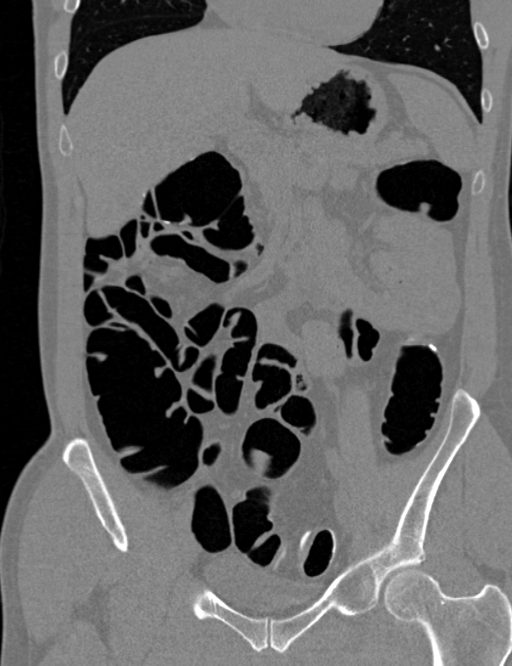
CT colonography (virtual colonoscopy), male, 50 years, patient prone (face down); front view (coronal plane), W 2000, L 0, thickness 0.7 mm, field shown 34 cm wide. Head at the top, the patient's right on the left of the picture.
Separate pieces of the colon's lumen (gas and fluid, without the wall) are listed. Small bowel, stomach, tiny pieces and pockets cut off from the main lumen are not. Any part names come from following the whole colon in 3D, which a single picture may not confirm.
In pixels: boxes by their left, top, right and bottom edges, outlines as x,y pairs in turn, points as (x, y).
The open lumen of the colon shows in 9 places.
1. Ascending colon near the cecum, on the patient's right: outline (99,328,133,331,152,351,158,352,164,364,153,368,154,377,161,377,168,368,180,386,179,399,171,402,164,416,170,418,181,407,186,413,184,424,190,417,199,422,197,464,180,483,165,485,150,478,167,468,167,464,135,472,125,468,121,459,141,451,143,446,114,449,98,407,100,395,92,392,86,362,88,357,102,362,108,356,99,350,87,351,90,334); 4.3 cm wide; gas-filled, no fluid.
2. Right colic (hepatic) flexure, on the patient's right: (l=144, t=193, r=155, b=217); 0.6 cm wide; no fluid.
3. Transverse colon running into the right colic (hepatic) flexure, on the patient's right: outline (209,152,220,154,237,171,240,187,235,197,242,197,241,215,246,216,252,233,243,247,224,248,208,240,204,230,218,231,218,217,203,225,193,225,191,216,185,212,180,220,161,217,156,187,183,165); 4.0 cm wide; gas-filled, no fluid.
4. Cecum, on the patient's right: (l=192, t=487, r=230, b=551); 2.3 cm wide; no fluid.
5. Sigmoid colon, near the midline: outline (253,490,261,492,264,498,261,498,259,502,266,506,265,517,271,526,270,529,256,537,248,551,258,548,273,535,279,538,275,552,269,562,264,565,254,562,249,557,248,551,243,552,237,546,235,537,233,508,238,503,247,500,247,492); 2.1 cm wide; gas-filled, no fluid.
6. Sigmoid colon, near the midline: outline (265,418,274,419,288,429,299,442,298,455,295,460,275,477,267,474,271,469,272,455,257,447,251,447,246,460,243,451,248,429,254,423); 2.1 cm wide; gas only.
7. Sigmoid colon, on the patient's left: (l=304, t=531, r=331, b=575); 1.3 cm wide; gas-filled; some tagged residue lies along the wall.
8. Left colic (splenic) flexure, on the patient's left: (l=377, t=160, r=460, b=220); 2.8 cm wide; no fluid.
9. Descending colon near the sigmoid colon, on the patient's left: (l=382, t=346, r=441, b=452); 3.0 cm wide; gas, with bright residue at its wall.